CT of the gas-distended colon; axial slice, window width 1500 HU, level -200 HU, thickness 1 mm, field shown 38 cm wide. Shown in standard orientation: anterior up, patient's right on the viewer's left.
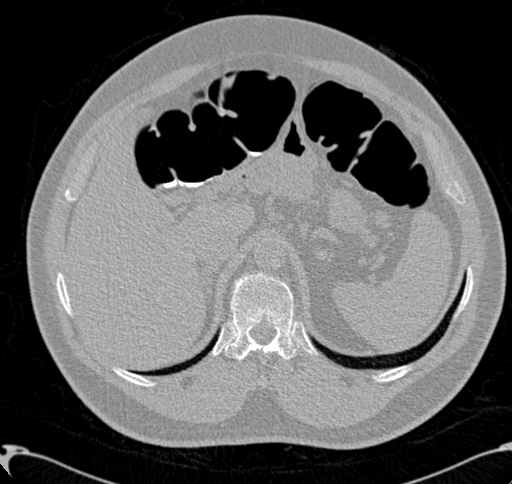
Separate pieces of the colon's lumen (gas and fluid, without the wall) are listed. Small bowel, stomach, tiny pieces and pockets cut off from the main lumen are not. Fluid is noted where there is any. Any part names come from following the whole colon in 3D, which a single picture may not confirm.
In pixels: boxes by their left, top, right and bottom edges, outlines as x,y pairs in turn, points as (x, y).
Patient supine (face up): fluid settles along the posterior wall.
The slice lies about 13 cm above the iliac crests. 4 separate pieces of colon lumen.
1. Loop of colon, on the patient's right: outline (243,71,264,72,270,81,283,77,294,90,291,109,274,140,263,150,251,150,233,135,232,139,246,155,229,169,223,166,220,173,205,178,201,185,147,184,135,155,141,131,148,127,147,131,153,131,159,138,158,120,166,112,179,111,188,118,188,130,194,132,194,108,204,103,221,118,237,118,234,110,223,105,226,92); 4.2 cm wide; a little fluid, tagged bright, near 840 HU, up to 7 mm deep, fluid at (l=161, t=178, r=204, b=187).
2. Loop of colon, on the patient's right: (l=209, t=80, r=219, b=104); 0.7 cm wide.
3. Loop of colon, on the patient's left: outline (329,81,361,93,377,108,381,117,372,128,358,134,359,139,364,139,343,171,336,170,327,156,339,145,335,142,328,146,322,144,323,134,316,141,311,139,302,110,308,95); 3.9 cm wide.
4. Loop of colon, on the patient's left: outline (385,121,400,131,414,152,415,157,408,169,418,164,424,169,428,193,419,205,411,207,408,203,390,203,376,191,366,188,351,172,374,132); 3.7 cm wide.
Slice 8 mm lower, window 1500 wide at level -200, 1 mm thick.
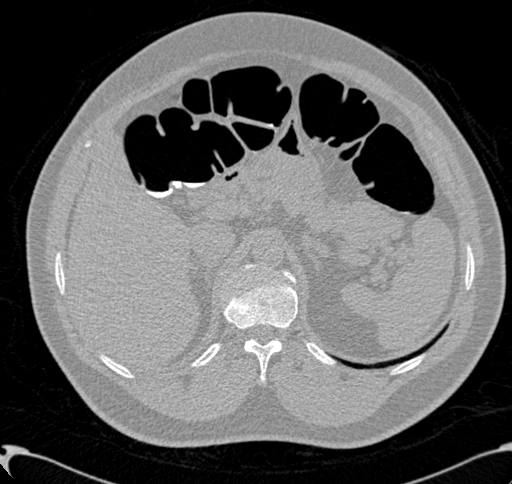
7 separate pieces of colon lumen.
1. Loop of colon, on the patient's right: outline (171,108,190,116,189,127,193,131,204,121,224,126,243,154,226,166,214,148,212,152,222,171,212,162,213,174,203,185,181,186,167,195,154,196,146,191,143,175,137,172,139,182,133,173,125,151,125,135,131,123,147,115,154,118,155,129,164,137,166,132,159,117); 4.2 cm wide; about 5% fluid, contrast-tagged, about 860 HU, fluid at (l=145, t=180, r=204, b=196).
2. Loop of colon, on the patient's right: (l=183, t=79, r=210, b=113); 1.9 cm wide.
3. Loop of colon, near the midline: (l=211, t=67, r=291, b=125); 3.4 cm wide.
4. Loop of colon, near the midline: outline (236,122,272,130,272,138,268,144,263,147,259,149,251,149,234,128,232,124); 1.7 cm wide.
5. Loop of colon, on the patient's left: (l=299, t=74, r=378, b=146); 3.2 cm wide.
6. Loop of colon, on the patient's left: (l=340, t=143, r=359, b=159); 0.6 cm wide.
7. Loop of colon, on the patient's left: outline (382,124,392,126,408,140,426,169,433,195,426,211,399,210,375,199,367,192,375,182,363,183,356,174,353,161,360,155,366,139); 4.0 cm wide.
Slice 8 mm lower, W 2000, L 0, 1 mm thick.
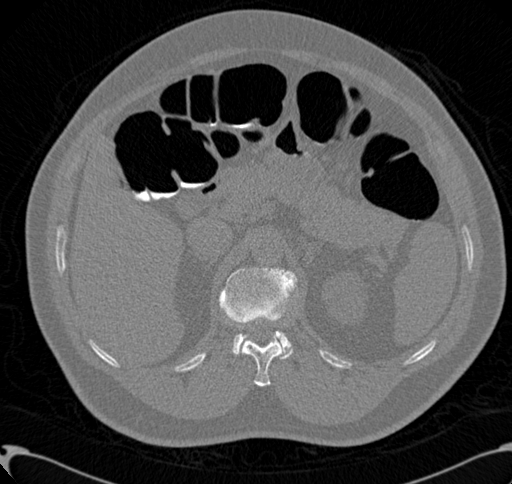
The open lumen of the colon shows in 9 places.
1. Loop of colon, on the patient's right: (l=115, t=111, r=217, b=200); 4.1 cm wide; fluid fills about 5%, contrast-tagged, about 980 HU, up to 10 mm deep, fluid at (l=181, t=180, r=204, b=187) and (l=132, t=187, r=177, b=200).
2. Loop of colon, on the patient's right: (l=160, t=80, r=185, b=114); 1.8 cm wide.
3. Loop of colon, on the patient's right: (l=190, t=75, r=215, b=125); 1.7 cm wide.
4. Loop of colon, on the patient's right: (l=211, t=131, r=238, b=157); 1.6 cm wide.
5. Loop of colon, near the midline: (l=219, t=64, r=285, b=128); 3.9 cm wide; a little fluid, tagged (920 HU), up to 5 mm deep, fluid at (l=233, t=122, r=250, b=128).
6. Loop of colon, near the midline: (l=243, t=132, r=260, b=141); 0.6 cm wide.
7. Loop of colon, on the patient's left: (l=297, t=72, r=345, b=142); 3.4 cm wide.
8. Loop of colon, on the patient's left: outline (363,110,367,111,369,115,369,122,363,132,358,135,355,135,350,130,354,121); 1.0 cm wide.
9. Loop of colon, on the patient's left: (l=361, t=134, r=438, b=219); 4.0 cm wide.